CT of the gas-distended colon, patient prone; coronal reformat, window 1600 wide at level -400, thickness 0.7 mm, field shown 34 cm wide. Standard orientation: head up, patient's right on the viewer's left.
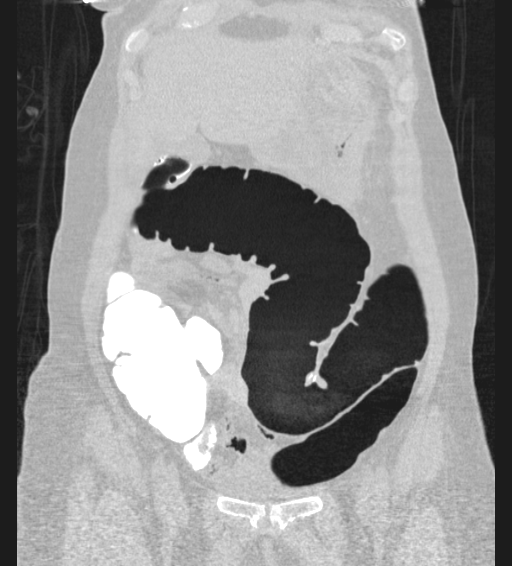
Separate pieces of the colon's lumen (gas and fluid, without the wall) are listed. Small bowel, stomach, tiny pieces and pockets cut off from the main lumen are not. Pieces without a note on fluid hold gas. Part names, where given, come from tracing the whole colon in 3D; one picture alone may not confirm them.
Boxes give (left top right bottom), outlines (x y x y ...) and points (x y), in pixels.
The open lumen of the colon shows in 3 places.
1. Cecum near the ascending colon, on the patient's right: outline (118 271 131 276 135 290 155 294 170 307 180 324 193 324 200 318 218 332 222 355 215 372 209 374 197 363 206 384 205 411 201 429 188 439 177 439 165 432 153 420 152 412 138 412 118 386 114 370 125 367 137 356 119 351 116 363 104 353 107 290 111 275); 4.8 cm wide; filled with fluid, contrast-tagged, about 860 HU.
2. Transverse colon, across the midline: outline (167 155 190 165 161 189 175 189 199 167 237 167 244 180 257 170 310 190 314 204 324 199 354 222 368 247 368 264 342 321 319 341 307 342 316 351 305 388 313 383 328 388 320 374 325 358 347 325 359 325 354 318 370 299 369 288 393 267 408 268 420 293 426 329 420 359 384 372 313 429 289 433 263 424 249 405 242 373 250 312 259 298 270 299 265 292 271 285 290 275 272 278 274 262 265 266 255 253 245 260 239 252 216 251 213 241 204 251 192 251 188 245 176 248 169 236 160 239 157 229 152 238 141 234 135 214 149 191 145 179) (without the non-lumen island at outline (275 389 277 392 279 389 281 392 288 394 293 393 297 398 300 395 300 399 305 401 307 405 311 404 314 406 320 404 328 407 329 410 316 416 307 408 306 410 311 418 307 420 304 419 304 412 299 416 297 415 295 419 293 418 293 414 278 414 272 410 271 411 264 402 265 400 267 402 271 400 270 398 273 396 271 394)); 5.6 cm wide; gas-filled; some tagged residue lies along the wall.
3. Sigmoid colon near the descending colon, on the patient's left: outline (410 368 416 373 404 405 348 468 326 480 300 485 283 482 276 474 272 462 278 452 324 430 391 376); 3.2 cm wide.